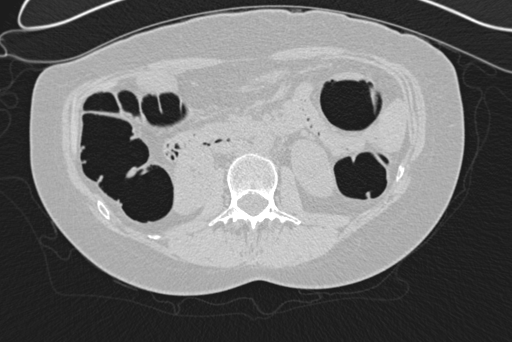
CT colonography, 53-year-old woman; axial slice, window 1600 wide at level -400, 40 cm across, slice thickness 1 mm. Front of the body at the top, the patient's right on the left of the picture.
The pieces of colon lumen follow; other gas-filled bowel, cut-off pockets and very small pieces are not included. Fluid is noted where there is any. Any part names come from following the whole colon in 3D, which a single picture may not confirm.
In pixels: boxes by their left, top, right and bottom edges, outlines as x,y pairs in turn, points as (x, y).
Patient prone (lying on the front): fluid settles along the anterior wall.
Level: about 7 cm above the top of the iliac crests. 6 separate pieces of colon lumen.
Right colic (hepatic) flexure running into the ascending colon, on the patient's right, at outline (85,114,115,118,130,125,129,140,140,140,148,155,140,165,131,166,124,177,129,179,140,170,139,174,144,175,151,166,163,169,172,186,171,206,163,216,146,221,132,218,120,199,110,196,99,185,102,174,96,180,86,175,83,164,87,161,81,159,85,148,81,144): 3.7 cm wide. Transverse colon running into the right colic (hepatic) flexure, on the patient's right, at (l=84, t=93, r=118, b=111): 1.4 cm wide. Transverse colon, on the patient's right, at (l=119, t=91, r=138, b=114): 1.2 cm wide. Transverse colon, on the patient's right, at (l=142, t=93, r=184, b=125): 1.4 cm wide. Transverse colon, on the patient's left, at (l=321, t=71, r=380, b=129): 3.9 cm wide, fluid fills about 15%, not tagged, about 20 HU, up to 10 mm deep, fluid at (l=327, t=71, r=370, b=83). Descending colon, on the patient's left, at (l=334, t=153, r=386, b=198): 2.6 cm wide.